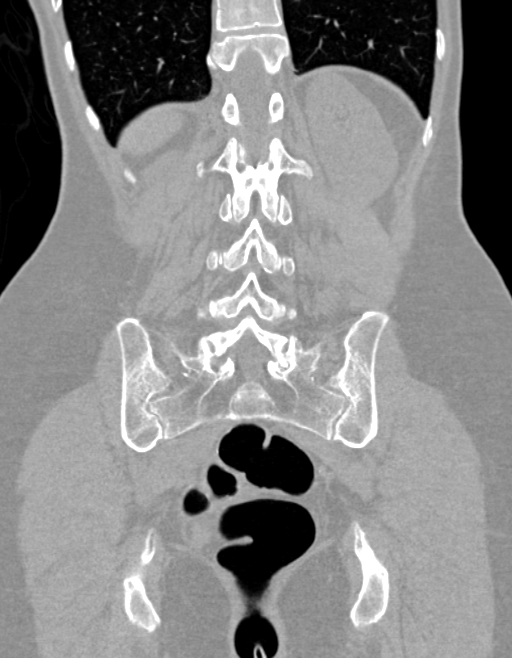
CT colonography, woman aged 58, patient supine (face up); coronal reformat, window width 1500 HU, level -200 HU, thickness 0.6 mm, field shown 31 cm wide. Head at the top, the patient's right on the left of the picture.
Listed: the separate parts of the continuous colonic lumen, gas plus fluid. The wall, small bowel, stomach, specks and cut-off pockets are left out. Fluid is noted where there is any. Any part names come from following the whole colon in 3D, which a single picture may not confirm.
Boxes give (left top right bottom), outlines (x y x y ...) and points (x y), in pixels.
The open lumen of the colon shows in 3 places.
Loop of colon, near the midline, at outline (267 499 304 508 312 520 314 535 301 555 272 573 260 593 250 595 237 575 219 562 218 554 229 546 250 545 254 540 247 534 228 537 221 523 229 508): 3.6 cm wide. Loop of colon, near the midline, at outline (239 426 262 429 262 449 267 449 272 437 278 436 301 450 312 466 308 488 304 492 289 493 277 486 259 486 250 481 244 471 225 463 219 453 221 441): 2.7 cm wide. Rectum, near the midline, at (235 611 277 657): 1.6 cm wide.